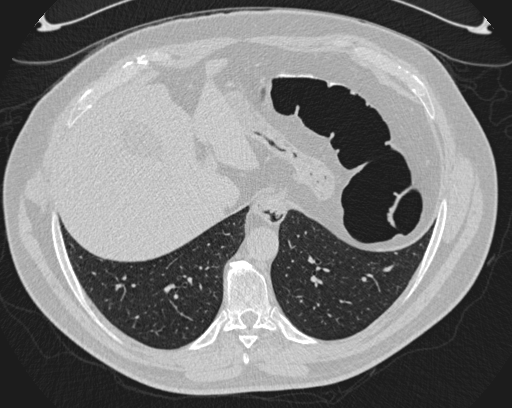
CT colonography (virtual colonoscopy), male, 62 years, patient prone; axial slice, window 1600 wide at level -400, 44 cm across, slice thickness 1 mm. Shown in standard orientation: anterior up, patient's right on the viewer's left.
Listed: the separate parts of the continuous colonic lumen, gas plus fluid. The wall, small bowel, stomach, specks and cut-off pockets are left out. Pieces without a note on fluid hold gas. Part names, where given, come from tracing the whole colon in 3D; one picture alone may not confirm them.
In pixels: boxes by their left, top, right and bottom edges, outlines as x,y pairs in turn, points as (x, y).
Height: about 23 cm above the iliac crests. The open lumen of the colon shows in one place.
1. Colonic loop, on the patient's left: outline (282,74,309,75,324,81,328,88,344,87,377,112,389,133,383,144,402,156,410,175,408,186,392,192,395,197,387,208,386,220,396,227,394,213,402,197,411,190,418,192,421,199,418,220,409,232,373,242,358,240,350,234,344,224,342,194,369,162,347,168,339,159,340,149,331,143,333,131,326,136,305,125,298,115,298,104,293,113,276,110,271,96,272,81); 4.4 cm wide.